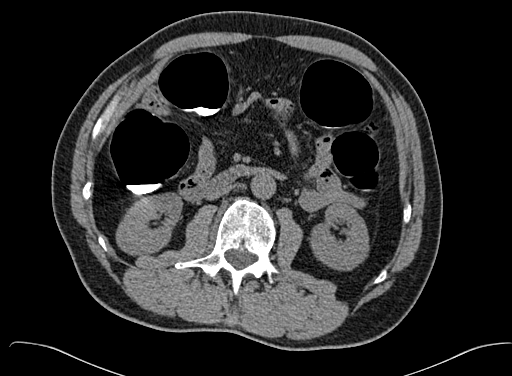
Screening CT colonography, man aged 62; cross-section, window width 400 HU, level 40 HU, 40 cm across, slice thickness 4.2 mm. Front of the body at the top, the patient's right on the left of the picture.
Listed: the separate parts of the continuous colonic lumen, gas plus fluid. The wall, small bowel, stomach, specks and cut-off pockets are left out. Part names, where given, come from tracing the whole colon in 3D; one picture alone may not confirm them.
Positions are pixels; a box gives two corners and an outline is an SVG path.
Patient supine (lying on the back): fluid settles along the back wall.
Height: about 8 cm above the top of the iliac crests. 6 separate pieces of colon lumen.
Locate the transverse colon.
On the patient's right, x1=160 y1=54 x2=226 y2=114, 4.3 cm wide, 5% of it is fluid, tagged bright, near 1530 HU, up to 9 mm deep, fluid at x1=189 y1=104 x2=218 y2=114; on the patient's left, x1=301 y1=61 x2=370 y2=125, 4.7 cm wide, gas only; on the patient's left, x1=357 y1=103 x2=371 y2=120, 0.4 cm wide, no fluid.
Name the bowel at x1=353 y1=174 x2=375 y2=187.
Descending colon, 0.9 cm wide, no fluid.
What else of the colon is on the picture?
Ascending colon near the right colic (hepatic) flexure, on the patient's right, x1=111 y1=116 x2=188 y2=193, 4.5 cm wide, fluid fills about 5%, tagged (1470 HU), up to 10 mm deep, fluid at x1=127 y1=181 x2=158 y2=193.
Descending colon, on the patient's left, x1=332 y1=133 x2=377 y2=174, 2.9 cm wide, gas only.